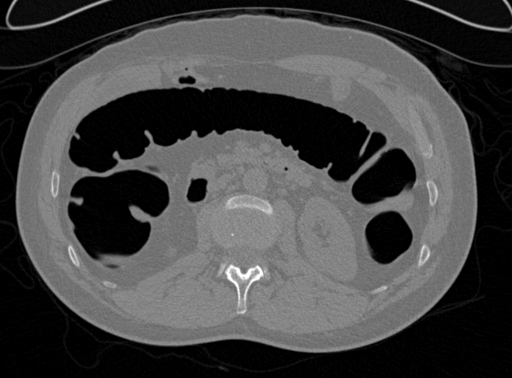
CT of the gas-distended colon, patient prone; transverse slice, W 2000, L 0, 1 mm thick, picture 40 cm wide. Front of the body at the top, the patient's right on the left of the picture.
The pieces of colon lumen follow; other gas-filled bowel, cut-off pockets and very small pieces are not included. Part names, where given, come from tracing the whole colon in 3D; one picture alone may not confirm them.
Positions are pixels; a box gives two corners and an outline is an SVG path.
Height: about 9 cm above the top of the iliac crests. 4 separate pieces of colon lumen.
Ascending colon near the cecum, on the patient's right, at x1=68 y1=170 x2=168 y2=257: 4.5 cm wide, filled with gas. Transverse colon, across the midline, at outline M187 87L202 93L222 88L283 95L331 108L351 118L353 123L360 122L368 131L358 151L359 158L373 133L381 134L385 142L344 180L329 174L331 161L316 167L300 158L299 150L291 144L286 146L279 137L262 129L240 127L222 133L212 129L203 136L192 129L188 136L178 137L167 145L156 143L145 129L143 134L149 142L142 153L122 158L116 149L111 154L116 163L104 171L78 165L71 159V140L73 136L80 139L76 129L93 111L129 94Z: 4.4 cm wide, gas-filled, no fluid. Transverse colon, on the patient's left, at outline M393 149H400L414 168L415 178L411 186L408 182L398 193L384 196L373 202H362L356 199L352 192L354 183L384 153Z: 2.8 cm wide, no fluid. Descending colon, on the patient's left, at x1=366 y1=212 x2=411 y2=263: 3.3 cm wide, no fluid.
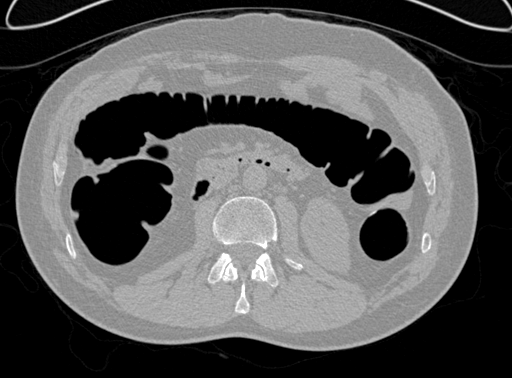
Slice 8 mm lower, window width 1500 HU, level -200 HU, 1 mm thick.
4 separate pieces of colon lumen.
Ascending colon near the cecum, on the patient's right, at x1=71 y1=160 x2=172 y2=264: 4.8 cm wide, filled with gas. Transverse colon, across the midline, at outline M146 93L180 94L183 101L188 93L198 95L205 113L207 100L210 104L219 95L226 105L230 96L237 104L250 96L255 105L261 98H281L327 109L367 126V140L375 129L386 133L390 142L378 158L396 148L407 158L413 180L405 190L357 202L351 189L363 170L339 186L325 173L329 161L316 166L273 131L241 122L208 121L167 138L147 130L135 154L99 163L85 156L75 143L81 121L109 102Z: 4.2 cm wide, gas only. Cecum, on the patient's right, at x1=147 y1=146 x2=166 y2=158: 0.9 cm wide, filled with gas. Descending colon, on the patient's left, at x1=360 y1=209 x2=406 y2=260: 3.5 cm wide, gas only.
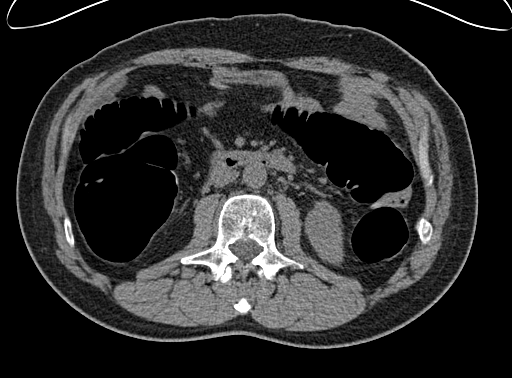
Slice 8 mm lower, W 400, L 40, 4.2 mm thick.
Colon lumen: 6 pieces.
Stretch from the ascending colon to the cecum, on the patient's right, at x1=76 y1=156 x2=175 y2=260: 5.7 cm wide, gas-filled, no fluid. Transverse colon, on the patient's right, at outline M132 99L139 102L155 100L162 113L164 104H169L173 117L157 128L140 131L132 140L116 150L93 141L86 127L90 120L97 122L96 113L113 104H116L120 111L121 102Z: 2.9 cm wide, gas-filled, no fluid. Cecum, on the patient's right, at outline M156 136L163 137L172 144L175 153V161L172 167L140 158L126 156V154L140 142Z: 2.1 cm wide, gas-filled, no fluid. Transverse colon, on the patient's left, at x1=284 y1=110 x2=295 y2=127: 0.8 cm wide, no fluid. Transverse colon, on the patient's left, at outline M304 114L303 130L310 117L326 114L382 134L409 164V182L401 188L382 191L371 200L355 198L352 192L361 183L356 181L348 186L350 178L343 185L334 182L327 171L329 161L314 159L299 139L294 128Z: 4.1 cm wide, filled with gas. Descending colon, on the patient's left, at x1=353 y1=208 x2=406 y2=260: 3.4 cm wide, gas-filled, no fluid.